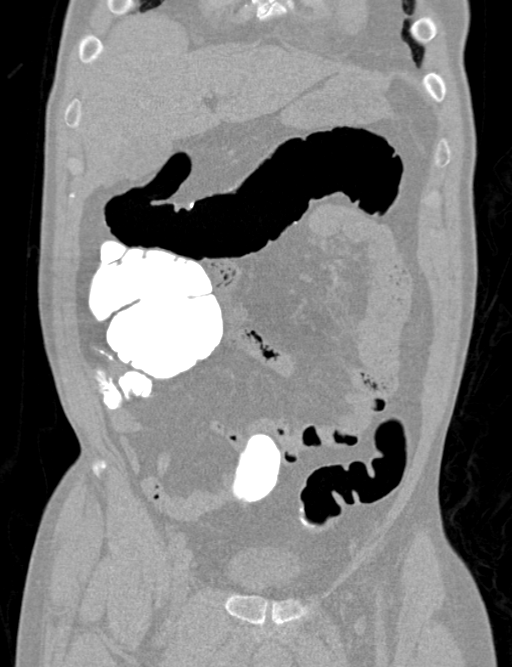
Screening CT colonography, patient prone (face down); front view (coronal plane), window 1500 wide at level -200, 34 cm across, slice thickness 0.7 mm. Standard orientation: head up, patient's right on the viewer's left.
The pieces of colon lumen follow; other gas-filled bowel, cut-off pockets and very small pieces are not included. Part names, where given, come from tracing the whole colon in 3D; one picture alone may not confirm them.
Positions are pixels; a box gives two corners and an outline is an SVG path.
The open lumen of the colon shows in 4 places.
Stretch from the ascending colon to the cecum, on the patient's right, at x1=90 y1=242 x2=219 y2=377: 6.1 cm wide, fluid-filled, almost no gas, tagged (900 HU). Transverse colon, across the midline, at outline M335 128L362 129L379 136L393 149L391 157L399 158L401 173L396 195L384 212L369 213L359 206V198L352 201L343 191H333L310 197L299 218L286 225L273 240L268 238L264 246L241 255H204L200 259L159 246H128L107 223V203L132 188L148 185L177 153H184L189 159L188 174L169 196L149 202L152 207L171 204L175 213L180 209L190 211L197 200L235 194L285 142L305 141L316 132Z: 4.3 cm wide, filled with gas. Sigmoid colon, near the midline, at x1=231 y1=434 x2=280 y2=501: 2.6 cm wide, filled with fluid, tagged bright, near 880 HU. Sigmoid colon, on the patient's left, at outline M392 420L401 426L404 439V466L398 483L370 502L361 501L358 492L352 489L353 502L348 503L333 489L330 493L339 512L327 515L320 523L309 519L301 494L314 471L335 465L348 471L352 463L359 462L373 479L376 473L372 462L384 456L377 447L376 433L380 425Z: 1.9 cm wide, gas only.